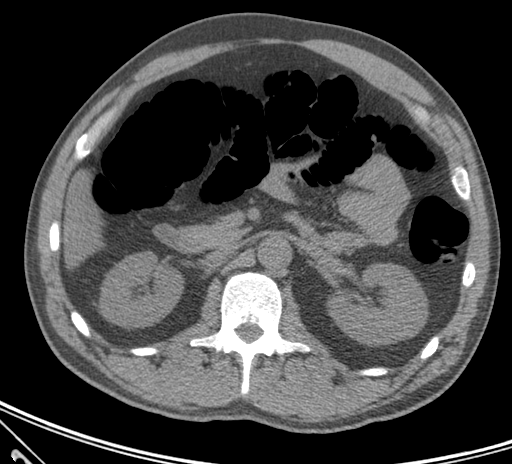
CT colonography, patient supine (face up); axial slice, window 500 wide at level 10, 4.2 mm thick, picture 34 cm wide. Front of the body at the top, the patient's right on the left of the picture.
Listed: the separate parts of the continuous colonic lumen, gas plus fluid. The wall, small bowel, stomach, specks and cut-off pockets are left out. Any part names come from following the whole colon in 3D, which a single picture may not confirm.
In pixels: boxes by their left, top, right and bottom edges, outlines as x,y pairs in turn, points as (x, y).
Level: about 11 cm above the iliac crests. Colon lumen: 5 pieces.
Ascending colon near the right colic (hepatic) flexure, on the patient's right, at outline (99,178,103,179,109,185,117,197,125,205,124,209,109,209,101,203,96,194,96,185,97,180): 1.2 cm wide, no fluid. Right colic (hepatic) flexure, on the patient's right, at outline (188,82,201,84,209,102,208,87,215,90,229,116,227,128,218,128,215,139,209,130,207,141,197,140,207,148,207,155,195,175,185,178,176,165,179,183,175,186,165,182,162,189,170,191,168,196,144,205,105,170,105,153,144,104,151,111,153,100,161,93,172,104,174,101,166,90,177,83,187,86): 4.4 cm wide, filled with gas. Transverse colon, on the patient's left, at (l=389, t=129, r=407, b=152): 0.8 cm wide, gas-filled, no fluid. Transverse colon, on the patient's left, at outline (411,137,417,140,421,145,423,152,421,157,414,165,406,165,399,161,397,158,399,153,404,148): 1.3 cm wide, no fluid. Descending colon, on the patient's left, at outline (428,199,442,201,461,214,466,221,466,235,458,242,445,244,441,237,427,234,421,236,435,248,434,257,430,260,419,257,411,243,411,233,417,234,413,226,417,208): 2.4 cm wide, filled with gas.
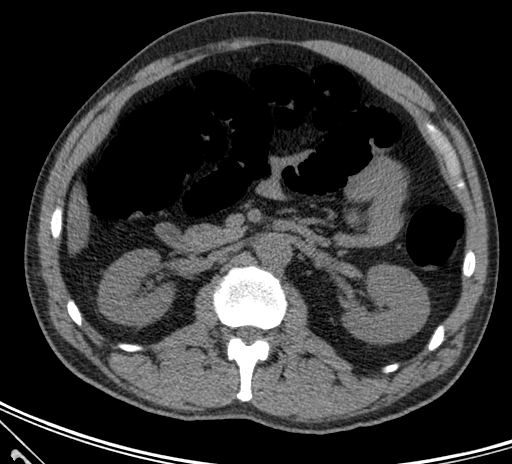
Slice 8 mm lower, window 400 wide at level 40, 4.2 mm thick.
2 separate pieces of colon lumen.
Right colic (hepatic) flexure running into the ascending colon, on the patient's right, at outline (177,90,192,93,205,111,197,129,197,161,189,169,179,156,182,177,171,172,166,175,169,181,179,184,170,204,161,203,159,208,145,211,137,207,125,216,116,214,90,191,92,176,115,139,129,141,120,130,135,112,147,122,142,110,153,104,169,120,159,104,168,97,183,114,188,114,173,95): 4.4 cm wide, filled with gas. Descending colon, on the patient's left, at (l=408, t=206, r=452, b=263): 2.8 cm wide, gas-filled, no fluid.
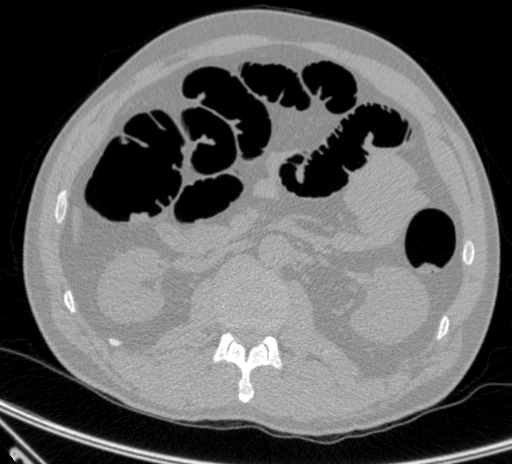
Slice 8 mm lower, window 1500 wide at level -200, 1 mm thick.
The open lumen of the colon shows in 2 places.
Right colic (hepatic) flexure running into the ascending colon, on the patient's right, at (l=86, t=111, r=183, b=220): 4.5 cm wide, filled with gas. Descending colon, on the patient's left, at (l=406, t=209, r=454, b=266): 3.2 cm wide, no fluid.